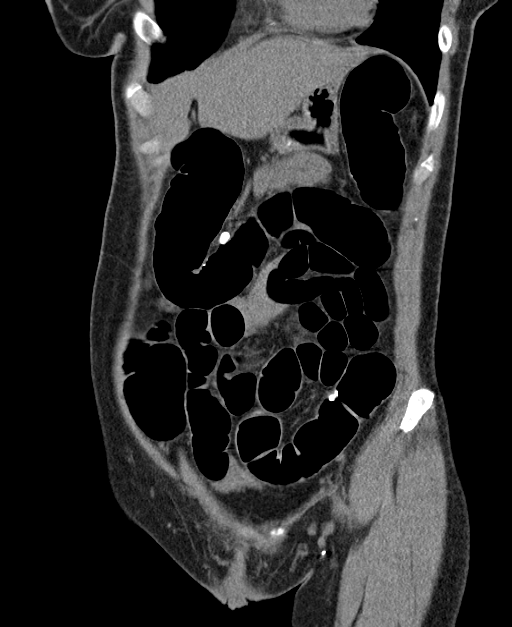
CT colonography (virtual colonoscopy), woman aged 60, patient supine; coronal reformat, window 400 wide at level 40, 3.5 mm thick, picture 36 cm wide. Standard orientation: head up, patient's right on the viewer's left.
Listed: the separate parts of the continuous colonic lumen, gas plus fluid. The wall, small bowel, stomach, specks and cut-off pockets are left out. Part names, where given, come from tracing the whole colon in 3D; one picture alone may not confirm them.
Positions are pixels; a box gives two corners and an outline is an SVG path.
10 separate pieces of colon lumen.
1. Cecum, on the patient's right: x1=125 y1=345 x2=183 y2=438; 3.8 cm wide; filled with gas.
2. Upper cecum or lowest ascending colon, on the patient's right: x1=150 y1=331 x2=165 y2=339; 0.7 cm wide; gas only.
3. Transverse colon running into the right colic (hepatic) flexure, on the patient's right: outline M206 129L237 146L242 175L238 192L207 243L201 261L185 272L198 276L211 257L236 240L239 231L249 223L261 230L265 243L257 263L248 259L251 275L237 293L210 306H186L166 296L157 279L156 222L173 179L190 175L188 170H182L186 161L174 166L176 150Z; 4.3 cm wide; gas-filled; some tagged residue lies along the wall.
4. Sigmoid colon, near the midline: x1=238 y1=417 x2=278 y2=460; 2.2 cm wide; filled with gas.
5. Sigmoid colon, on the patient's left: outline M327 401L337 403L356 422L355 430L334 456L325 460L315 471L285 481L264 479L252 471L254 464L272 452H275L274 460L280 468L283 450L288 446L300 458L302 451L296 445L295 438L304 425L321 422V409Z; 2.8 cm wide; gas-filled, no fluid.
6. Transverse colon, near the midline: x1=260 y1=195 x2=291 y2=233; 2.0 cm wide; gas-filled, no fluid.
7. Sigmoid colon, near the midline: x1=260 y1=349 x2=299 y2=411; 2.4 cm wide; no fluid.
8. Transverse colon, on the patient's left: outline M299 189L333 194L349 205L373 214L385 232L381 242L388 248L385 258L376 264L356 263L325 242L308 221L297 216L294 195Z; 3.5 cm wide; filled with gas.
9. Sigmoid colon near the descending colon, on the patient's left: x1=338 y1=354 x2=394 y2=415; 3.2 cm wide; gas-filled, no fluid.
10. Left colic (splenic) flexure running into the transverse colon, on the patient's left: x1=341 y1=58 x2=408 y2=206; 3.8 cm wide; gas only.